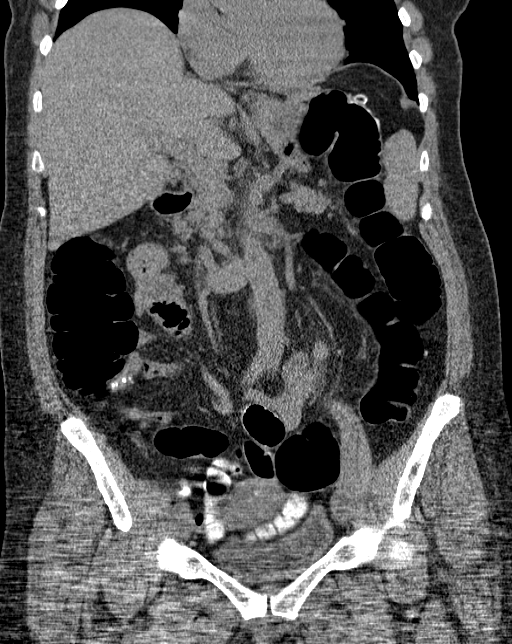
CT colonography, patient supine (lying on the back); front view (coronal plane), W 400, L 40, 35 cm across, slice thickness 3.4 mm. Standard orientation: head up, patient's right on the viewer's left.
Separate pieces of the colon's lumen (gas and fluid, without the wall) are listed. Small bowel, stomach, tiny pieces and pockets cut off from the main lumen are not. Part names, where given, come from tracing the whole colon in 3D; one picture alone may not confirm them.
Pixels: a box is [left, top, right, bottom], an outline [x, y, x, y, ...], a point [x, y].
Colon lumen: 12 pieces.
1. Colonic loop, on the patient's right: [47, 239, 136, 391]; 3.3 cm wide; gas only.
2. Colonic loop, on the patient's left: [277, 427, 338, 488]; 3.1 cm wide; gas only.
3. Colonic loop, on the patient's left: [300, 93, 382, 179]; 3.6 cm wide; almost all gas.
4. Colonic loop, on the patient's left: outline [324, 235, 338, 242, 343, 247, 344, 251, 342, 257, 329, 266, 325, 261, 317, 257, 317, 255, 313, 252, 309, 245, 310, 238, 315, 237, 316, 239, 319, 239]; 1.6 cm wide; gas-filled, no fluid.
5. Colonic loop, on the patient's left: [335, 258, 371, 295]; 1.7 cm wide; gas only.
6. Colonic loop, on the patient's left: [347, 181, 382, 214]; 2.1 cm wide; gas only.
7. Colonic loop, on the patient's left: outline [369, 396, 370, 398, 377, 400, 379, 403, 384, 403, 393, 407, 397, 412, 397, 416, 403, 416, 400, 418, 389, 416, 379, 422, 373, 422, 370, 419, 367, 419, 363, 415, 361, 403, 365, 397]; 1.4 cm wide; gas only.
8. Colonic loop, on the patient's left: [362, 213, 399, 244]; 1.8 cm wide; gas only.
9. Colonic loop, on the patient's left: [363, 295, 391, 321]; 1.6 cm wide; no fluid.
10. Colonic loop, on the patient's left: [376, 238, 439, 320]; 3.2 cm wide; no fluid.
11. Colonic loop, on the patient's left: [379, 327, 422, 362]; 2.2 cm wide; part gas, part fluid.
12. Colonic loop, on the patient's left: outline [387, 364, 393, 365, 395, 368, 403, 369, 407, 372, 409, 369, 414, 372, 415, 378, 413, 384, 408, 385, 405, 388, 409, 392, 410, 401, 394, 394, 393, 396, 389, 395, 389, 392, 387, 391, 389, 389, 384, 388, 385, 376, 382, 369, 383, 366]; 1.6 cm wide; gas only.